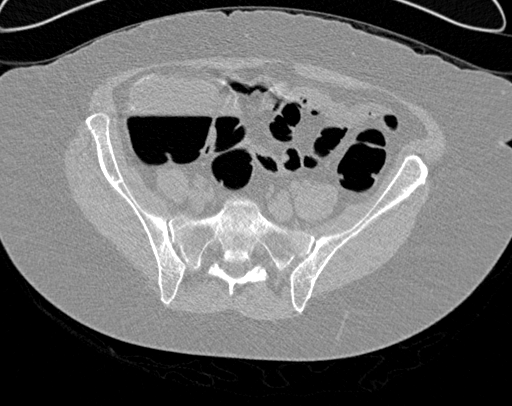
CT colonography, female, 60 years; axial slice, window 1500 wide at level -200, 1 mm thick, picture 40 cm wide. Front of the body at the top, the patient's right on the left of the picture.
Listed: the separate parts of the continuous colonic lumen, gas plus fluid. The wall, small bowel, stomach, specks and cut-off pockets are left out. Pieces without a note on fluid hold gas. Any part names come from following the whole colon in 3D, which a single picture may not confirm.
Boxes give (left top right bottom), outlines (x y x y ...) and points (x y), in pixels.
The fluid lies against the anterior wall of the bowel, so the patient is prone (face down).
Level: about 5 cm below the top of the iliac crests. 4 separate pieces of colon lumen.
1. Ascending colon near the cecum, on the patient's right: (128 94 243 163); 4.7 cm wide; fluid fills about 35%, untagged (40 HU), up to 19 mm deep, fluid at (128 94 239 117).
2. Cecum, near the midline: (212 150 251 188); 2.5 cm wide.
3. Sigmoid colon near the descending colon, on the patient's left: (338 143 385 190); 2.5 cm wide.
4. Sigmoid colon, on the patient's left: (357 130 384 145); 1.0 cm wide.